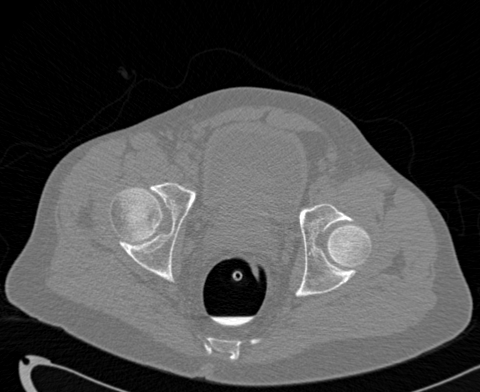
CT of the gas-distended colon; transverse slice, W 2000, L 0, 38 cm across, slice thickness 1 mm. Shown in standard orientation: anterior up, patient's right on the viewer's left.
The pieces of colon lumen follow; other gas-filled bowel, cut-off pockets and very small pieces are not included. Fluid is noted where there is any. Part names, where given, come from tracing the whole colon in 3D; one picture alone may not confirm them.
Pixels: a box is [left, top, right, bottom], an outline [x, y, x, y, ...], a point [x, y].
Patient supine: fluid settles along the posterior wall.
The slice lies about 13 cm below the top of the iliac crests. Colon lumen: one piece.
1. Loop of colon, near the midline: [204, 259, 265, 325]; 4.4 cm wide; fluid fills about 10%, tagged (930 HU), up to 9 mm deep, fluid at [211, 315, 253, 325].